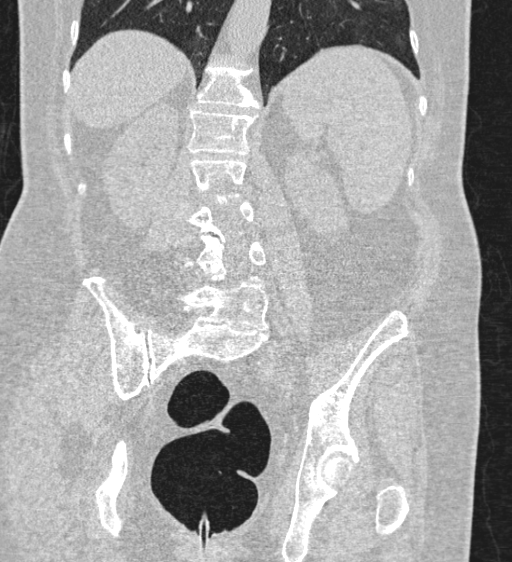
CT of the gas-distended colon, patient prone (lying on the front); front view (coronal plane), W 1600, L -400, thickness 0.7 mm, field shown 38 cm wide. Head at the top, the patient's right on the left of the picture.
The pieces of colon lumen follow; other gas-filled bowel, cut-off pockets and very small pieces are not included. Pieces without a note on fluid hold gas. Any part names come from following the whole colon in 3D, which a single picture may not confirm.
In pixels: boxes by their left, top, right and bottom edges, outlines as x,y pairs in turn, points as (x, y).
2 separate pieces of colon lumen.
1. Colonic loop: outline (240,402,251,403,267,426,267,460,255,476,240,468,235,470,255,486,257,496,251,514,232,529,212,530,209,536,211,527,205,510,201,512,197,531,165,508,152,489,152,470,158,454,174,440,214,429,229,435,231,430,223,421); 5.6 cm wide.
2. Colonic loop: (l=168, t=371, r=228, b=427); 3.5 cm wide.